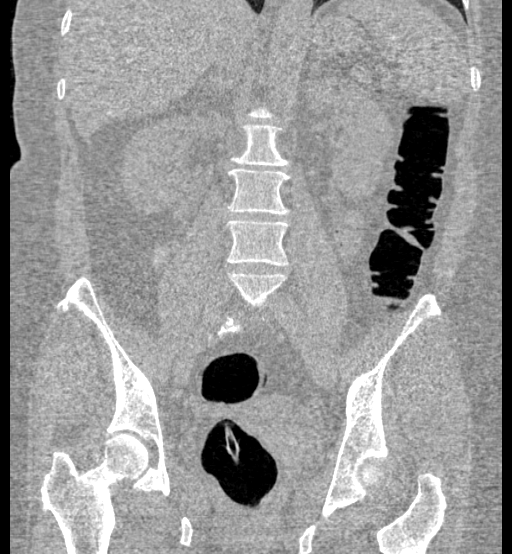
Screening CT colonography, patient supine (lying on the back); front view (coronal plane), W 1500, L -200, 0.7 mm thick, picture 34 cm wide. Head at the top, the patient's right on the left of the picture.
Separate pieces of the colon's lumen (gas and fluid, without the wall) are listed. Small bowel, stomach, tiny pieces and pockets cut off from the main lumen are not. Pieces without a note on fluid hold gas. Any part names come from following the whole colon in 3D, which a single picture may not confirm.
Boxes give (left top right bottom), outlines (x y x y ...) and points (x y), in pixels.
4 separate pieces of colon lumen.
| Part | Side | Place | Width |
| --- | --- | --- | --- |
| sigmoid colon | near the midline | (202 354 258 402) | 3.1 cm |
| rectum | near the midline | outline (217 424 223 426 225 445 221 445 236 466 241 448 240 439 232 430 234 425 254 438 274 461 274 482 253 504 233 500 203 465 202 453 208 435) | 2.7 cm |
| descending colon near the sigmoid colon | on the patient's left | (370 230 421 298) | 2.6 cm |
| descending colon running into the splenic flexure | on the patient's left | outline (413 107 445 109 433 114 447 120 444 164 438 167 442 171 429 173 432 178 440 179 440 191 438 197 427 197 435 205 426 209 431 215 423 221 432 224 425 229 433 231 427 247 410 233 415 227 395 226 387 214 399 207 388 201 390 191 404 189 395 181 395 165 405 159 399 153 399 146) | 3.1 cm |